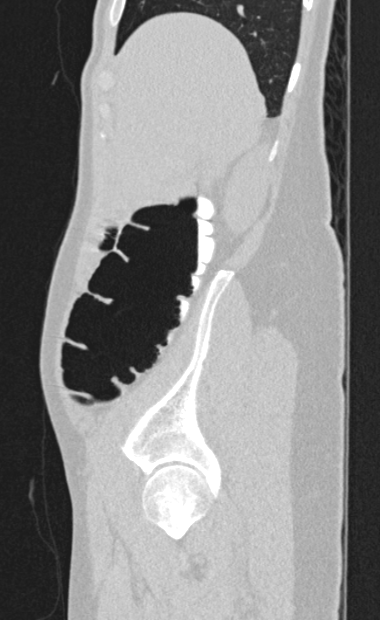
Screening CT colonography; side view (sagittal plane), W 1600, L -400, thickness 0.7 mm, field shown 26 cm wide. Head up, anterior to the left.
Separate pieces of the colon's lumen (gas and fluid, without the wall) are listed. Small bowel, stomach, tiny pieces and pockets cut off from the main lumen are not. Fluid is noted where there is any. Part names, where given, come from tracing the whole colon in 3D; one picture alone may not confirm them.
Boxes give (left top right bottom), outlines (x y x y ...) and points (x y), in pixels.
The fluid lies against the posterior wall of the bowel, so the patient is supine.
The plane lies 10 cm right of the midline. One piece of colon lumen.
1. Stretch from the ascending colon to the cecum: outline (191 198 211 202 213 213 199 217 212 226 208 235 214 247 203 272 189 274 197 277 197 288 175 296 187 302 182 320 166 331 166 344 154 345 150 366 128 367 131 382 116 375 109 379 118 390 115 397 97 399 70 389 63 377 63 345 88 349 66 336 74 304 83 294 106 305 114 300 89 289 101 261 110 253 129 261 117 247 123 228 151 228 132 219 139 209 177 206); 4.4 cm wide; fluid fills about 10%, contrast-tagged, about 660 HU, up to 14 mm deep, fluid at (195 198 213 215), (194 218 214 273), (190 276 198 289) and (178 299 187 318).